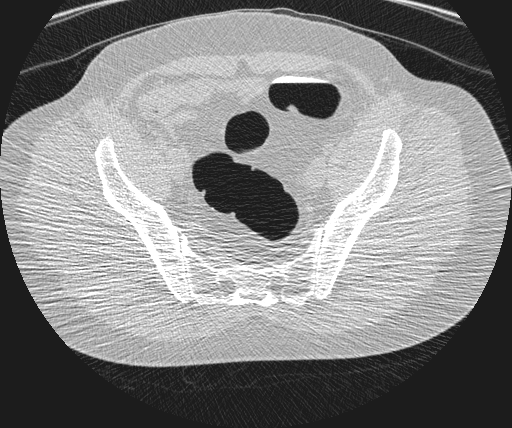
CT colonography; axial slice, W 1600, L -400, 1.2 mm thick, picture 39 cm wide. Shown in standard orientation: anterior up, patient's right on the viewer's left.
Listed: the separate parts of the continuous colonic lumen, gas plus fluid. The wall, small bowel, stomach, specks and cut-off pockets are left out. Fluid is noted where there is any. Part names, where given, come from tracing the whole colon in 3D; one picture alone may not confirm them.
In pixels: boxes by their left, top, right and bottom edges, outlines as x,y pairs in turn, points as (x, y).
Position: prone (lying on the front), as the fluid layers on the anterior side.
Height: about 9 cm below the top of the iliac crests. The open lumen of the colon shows in 3 places.
1. Colon, across the midline: outline (215,153,226,154,234,163,264,172,281,184,293,200,289,202,296,205,298,215,287,235,267,238,267,234,261,235,262,231,255,231,240,221,234,211,219,211,206,201,206,190,199,190,195,185,193,166); 4.0 cm wide; gas, with bright residue at its wall.
2. Colon, near the midline: (l=225, t=111, r=268, b=152); 2.7 cm wide.
3. Colon, on the patient's left: (l=269, t=76, r=339, b=118); 2.9 cm wide; about 15% fluid, contrast-tagged, about 960 HU, up to 7 mm deep, fluid at (l=273, t=76, r=327, b=84).